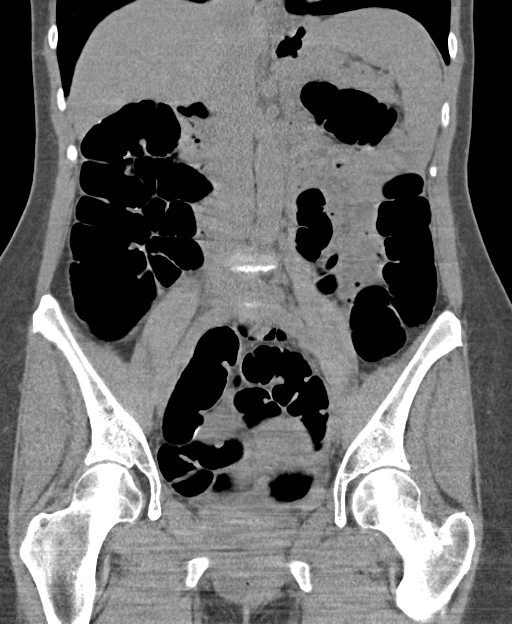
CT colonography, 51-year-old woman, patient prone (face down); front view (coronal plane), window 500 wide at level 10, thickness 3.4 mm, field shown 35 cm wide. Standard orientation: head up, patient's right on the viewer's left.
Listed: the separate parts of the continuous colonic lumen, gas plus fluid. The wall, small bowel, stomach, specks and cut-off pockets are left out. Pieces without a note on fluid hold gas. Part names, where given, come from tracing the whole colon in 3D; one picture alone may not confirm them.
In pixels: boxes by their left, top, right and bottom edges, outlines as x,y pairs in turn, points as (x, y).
6 separate pieces of colon lumen.
Stretch from the right colic (hepatic) flexure to the cecum-ascending junction, on the patient's right, at outline (140,102,151,102,153,110,165,105,179,130,163,155,152,154,141,136,140,154,127,148,120,156,122,175,148,193,141,204,123,209,144,222,145,239,130,239,126,250,142,253,144,266,134,278,150,273,154,293,123,333,103,336,76,306,71,269,83,261,75,257,71,239,77,224,98,226,78,218,82,198,113,204,84,189,83,165,114,164,84,155,82,144,94,126): 4.4 cm wide. Sigmoid colon, on the patient's right, at outline (221,328,233,332,237,347,232,364,227,358,218,362,226,373,220,394,212,404,195,411,198,419,190,437,171,439,166,436,164,420,176,386,202,338,209,331): 2.9 cm wide. Sigmoid colon, on the patient's left, at outline (260,347,278,349,281,355,287,352,300,357,309,371,309,374,302,376,303,383,309,383,313,377,320,380,327,403,318,406,316,410,322,418,326,418,322,436,317,440,314,431,304,422,303,414,298,412,293,415,288,410,300,396,298,389,293,391,285,404,274,398,275,386,286,383,283,372,278,374,274,371,266,382,245,375,245,357,248,355,254,361,256,350): 1.7 cm wide. Descending colon near the splenic flexure, on the patient's left, at outline (322,83,330,84,340,92,355,90,372,97,377,105,384,105,387,114,394,111,393,122,377,141,370,138,361,143,360,137,350,143,343,141,325,127,329,118,325,116,320,120,302,99,302,90,307,84): 3.2 cm wide. Junction of the sigmoid and descending colon, on the patient's left, at (l=351, t=287, r=404, b=360): 2.7 cm wide. Transverse colon, on the patient's left, at (l=377, t=176, r=435, b=323): 2.9 cm wide.